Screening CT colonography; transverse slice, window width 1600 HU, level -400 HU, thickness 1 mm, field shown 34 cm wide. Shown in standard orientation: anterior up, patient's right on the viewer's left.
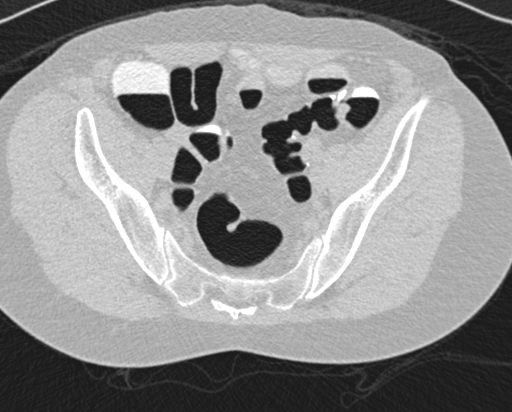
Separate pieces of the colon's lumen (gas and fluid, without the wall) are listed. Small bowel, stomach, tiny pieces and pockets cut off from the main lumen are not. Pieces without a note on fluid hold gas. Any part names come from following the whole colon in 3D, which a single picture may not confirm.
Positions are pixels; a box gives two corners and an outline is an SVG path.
Patient prone (face down): fluid settles along the front wall.
Level: about 9 cm below the iliac crests. Colon lumen: 8 pieces.
| Part | Side | Place | Width | Content |
| --- | --- | --- | --- | --- |
| cecum | on the patient's right | x1=116 y1=65 x2=173 y2=128 | 3.3 cm | fluid fills about 50%, tagged bright, near 320 HU, up to 20 mm deep, fluid at x1=116 y1=65 x2=167 y2=95 |
| sigmoid colon | on the patient's right | x1=172 y1=149 x2=200 y2=182 | 1.6 cm | gas |
| sigmoid colon | on the patient's right | x1=173 y1=190 x2=192 y2=208 | 1.1 cm | gas |
| sigmoid colon | on the patient's right | outline M205 126H216L220 128V133L214 135L217 137L216 144L218 148V155L210 160L206 158L190 140V137L193 134H204Z | 1.4 cm | about 20% fluid, contrast-tagged, about 890 HU, up to 6 mm deep, fluid at x1=204 y1=126 x2=220 y2=134 |
| sigmoid colon near the rectum | near the midline | outline M215 195H222L239 212L236 219L225 225L229 233L247 221L266 222L279 230L280 241L269 254L253 264L234 265L223 262L211 253L198 229L197 218L200 207Z | 2.6 cm | gas |
| sigmoid colon | near the midline | outline M325 98L331 100L330 106L336 120L335 127L326 129L313 119L309 130L304 134L296 128L292 129L285 142L298 143L300 147L289 152L287 156L298 157L304 166L299 170L281 172L276 166L275 157L264 149V144L268 140L262 135L263 127L271 123L287 121L290 114L299 112L304 107L310 109L314 102Z | 1.4 cm | gas, with bright residue at its wall |
| sigmoid colon | on the patient's left | x1=288 y1=176 x2=310 y2=201 | 1.3 cm | gas |
| sigmoid colon near the descending colon | on the patient's left | outline M361 88H368L377 93V97L375 98L377 100V107L369 120L359 127L346 118L351 110V106L347 102L348 99L346 97H338V92L346 91L351 93L355 89Z | 1.8 cm | 30% of it is fluid, tagged bright, near 950 HU, up to 8 mm deep, fluid at x1=338 y1=88 x2=377 y2=99 |